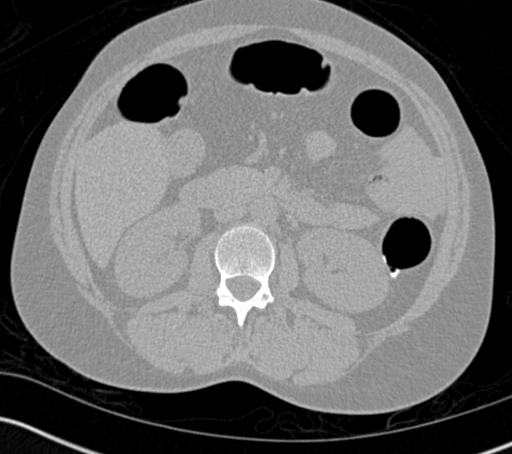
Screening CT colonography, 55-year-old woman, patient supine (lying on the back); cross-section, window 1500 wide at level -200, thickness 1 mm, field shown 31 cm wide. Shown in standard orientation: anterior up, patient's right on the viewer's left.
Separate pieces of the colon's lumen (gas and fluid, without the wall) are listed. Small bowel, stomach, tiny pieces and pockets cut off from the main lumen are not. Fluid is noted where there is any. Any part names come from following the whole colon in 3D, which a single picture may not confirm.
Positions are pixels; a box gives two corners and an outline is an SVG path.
The slice lies about 6 cm above the iliac crests. 4 separate pieces of colon lumen.
1. Transverse colon, on the patient's right: x1=118 y1=64 x2=186 y2=121; 3.0 cm wide.
2. Transverse colon, near the midline: x1=231 y1=41 x2=329 y2=93; 3.0 cm wide.
3. Transverse colon, on the patient's left: x1=351 y1=90 x2=398 y2=136; 2.7 cm wide.
4. Descending colon, on the patient's left: x1=383 y1=218 x2=430 y2=270; 2.8 cm wide; gas-filled; some tagged residue lies along the wall.